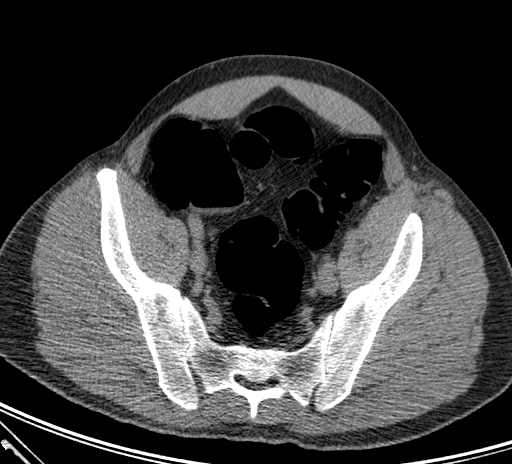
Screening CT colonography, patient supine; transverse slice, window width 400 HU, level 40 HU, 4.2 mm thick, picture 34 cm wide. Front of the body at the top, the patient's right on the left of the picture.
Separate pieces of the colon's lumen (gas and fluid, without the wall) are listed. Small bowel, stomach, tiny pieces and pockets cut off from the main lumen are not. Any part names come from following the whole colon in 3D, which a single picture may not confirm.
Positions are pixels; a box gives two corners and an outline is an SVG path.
Height: about 9 cm below the top of the iliac crests. Colon lumen: 4 pieces.
1. Cecum, on the patient's right: x1=154 y1=120 x2=241 y2=215; 4.2 cm wide; almost all gas.
2. Sigmoid colon near the rectum, near the midline: outline M259 218L268 221L272 228L257 226V236L262 240L275 238L269 244L272 251L282 243L290 246L301 265L297 293L282 313H274L273 304L260 291L229 287L218 268L220 252L236 244L230 231L243 222Z; 3.4 cm wide; no fluid.
3. Upper rectum or lowest sigmoid colon, near the midline: outline M242 299L258 300L270 315L268 318L269 320L266 322L267 324H265L259 330H252L250 328L255 326L246 323V319L239 313L240 312L237 309V303L239 301L238 300Z; 1.5 cm wide; gas only.
4. Sigmoid colon, on the patient's left: outline M352 141H368L379 147L377 173L373 180L359 179L367 189L358 198L352 199L344 189L339 191L338 198L346 201L348 208L344 211L336 209L341 217L333 219L335 225L331 235L320 246L311 247L302 239L303 229L299 225L293 224L292 231L284 209L289 216L294 196L306 192L315 211L327 217L325 197L313 183L317 180L325 188L330 186L318 173L319 168L328 167L324 158L336 147H343L344 156L349 159Z; 2.1 cm wide; no fluid.